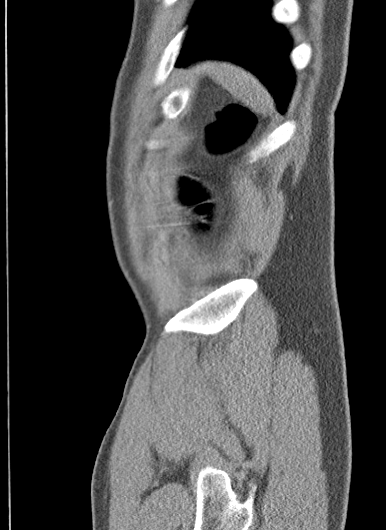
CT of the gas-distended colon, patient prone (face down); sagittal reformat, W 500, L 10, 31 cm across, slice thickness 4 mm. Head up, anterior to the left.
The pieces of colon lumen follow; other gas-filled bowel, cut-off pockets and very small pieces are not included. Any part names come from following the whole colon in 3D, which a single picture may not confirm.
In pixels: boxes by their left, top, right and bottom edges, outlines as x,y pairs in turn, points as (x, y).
The plane lies 14 cm left of the midline. The open lumen of the colon shows in one place.
Descending colon at outline (232,106,241,107,253,116,251,127,243,138,230,146,225,148,215,146,208,133,208,128,216,124,221,124,220,116,224,115,226,110): 2.4 cm wide, no fluid.